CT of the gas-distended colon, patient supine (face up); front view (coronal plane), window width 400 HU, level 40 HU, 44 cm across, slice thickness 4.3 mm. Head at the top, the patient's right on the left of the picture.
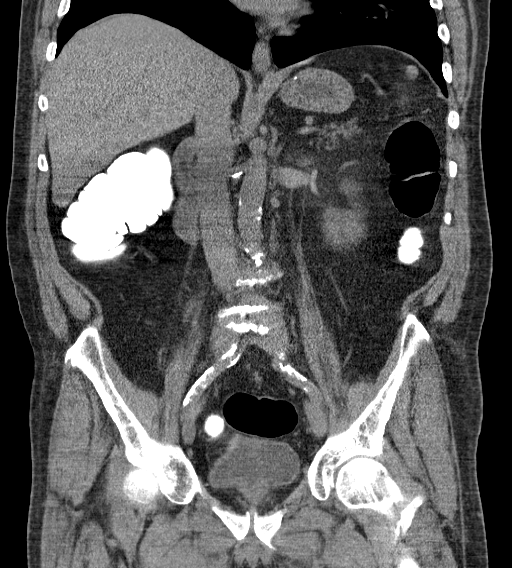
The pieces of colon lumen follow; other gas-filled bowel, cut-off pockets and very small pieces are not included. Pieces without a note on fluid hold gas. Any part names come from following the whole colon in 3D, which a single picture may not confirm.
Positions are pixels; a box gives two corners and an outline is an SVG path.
The open lumen of the colon shows in 6 places.
| Part | Side | Place | Width | Content |
| --- | --- | --- | --- | --- |
| colonic loop | on the patient's right | outline M153 147L161 150L170 164L172 198L168 208L141 231L130 227L128 221L118 222L114 234H122V249L116 255L97 261L79 258L74 252L76 243L62 229L70 206L89 183L123 156L144 154Z | 5.7 cm | filled with fluid, tagged bright, near 890 HU |
| colonic loop | on the patient's right | x1=206 y1=416 x2=222 y2=434 | 1.3 cm | filled with fluid, tagged (870 HU) |
| colonic loop | near the midline | x1=225 y1=395 x2=295 y2=436 | 3.1 cm | gas |
| colonic loop | on the patient's left | x1=386 y1=122 x2=438 y2=173 | 3.6 cm | gas |
| colonic loop | on the patient's left | x1=391 y1=174 x2=439 y2=215 | 2.9 cm | gas |
| colonic loop | on the patient's left | x1=399 y1=228 x2=422 y2=263 | 1.7 cm | filled with fluid, tagged (930 HU) |